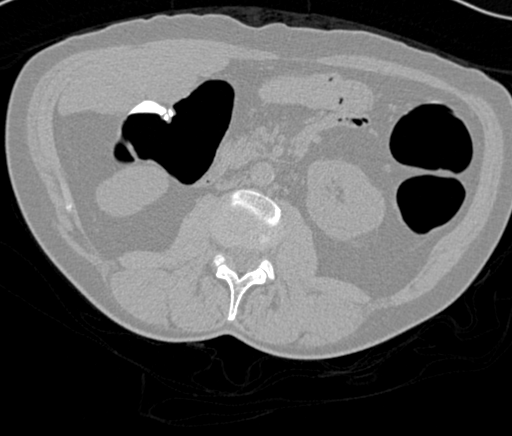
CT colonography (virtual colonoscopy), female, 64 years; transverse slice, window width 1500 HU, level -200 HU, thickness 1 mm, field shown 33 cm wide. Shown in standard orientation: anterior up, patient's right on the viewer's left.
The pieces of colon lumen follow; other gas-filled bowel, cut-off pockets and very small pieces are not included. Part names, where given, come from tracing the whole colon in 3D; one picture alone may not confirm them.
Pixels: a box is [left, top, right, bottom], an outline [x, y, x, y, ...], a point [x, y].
The fluid lies against the front wall of the bowel, so the patient is prone (face down).
Height: about 6 cm above the top of the iliac crests. 4 separate pieces of colon lumen.
| Part | Side | Place | Width | Content |
| --- | --- | --- | --- | --- |
| ascending colon near the hepatic flexure | on the patient's right | [115, 143, 133, 161] | 0.9 cm | gas-filled, no fluid |
| hepatic flexure running into the ascending colon | on the patient's right | outline [219, 80, 233, 91, 230, 118, 210, 164, 193, 182, 182, 182, 154, 159, 139, 157, 132, 143, 123, 137, 122, 128, 129, 112, 141, 102, 149, 100, 167, 109, 169, 124, 170, 112, 174, 116, 177, 113, 173, 106, 176, 103, 203, 83] | 3.7 cm | about 5% fluid, contrast-tagged, about 1000 HU, fluid at [129, 100, 168, 122] |
| transverse colon | on the patient's left | [390, 104, 471, 172] | 4.0 cm | gas-filled, no fluid |
| descending colon | on the patient's left | [397, 175, 464, 232] | 3.3 cm | no fluid |